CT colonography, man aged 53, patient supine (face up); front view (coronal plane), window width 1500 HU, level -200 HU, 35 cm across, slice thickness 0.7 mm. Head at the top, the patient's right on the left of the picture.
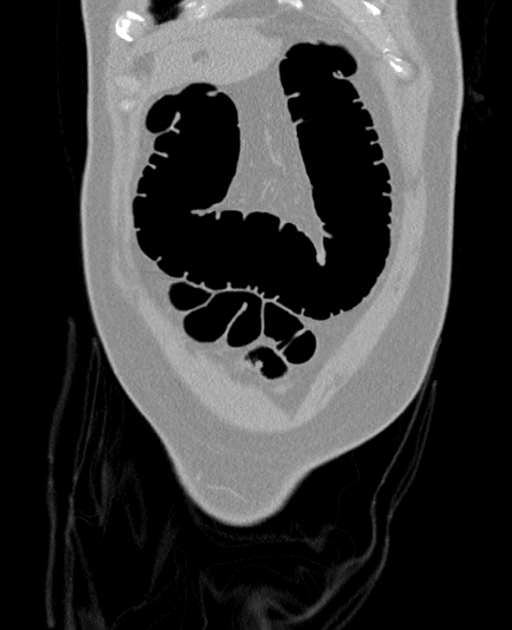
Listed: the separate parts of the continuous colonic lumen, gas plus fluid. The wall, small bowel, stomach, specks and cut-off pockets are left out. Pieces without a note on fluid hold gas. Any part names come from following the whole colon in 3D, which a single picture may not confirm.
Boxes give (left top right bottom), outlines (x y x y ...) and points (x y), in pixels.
Colon lumen: one piece.
1. Transverse colon near the right colic (hepatic) flexure, across the midline: outline (299 44 341 47 354 60 350 75 339 69 331 75 351 84 358 96 351 102 369 114 372 125 364 129 376 133 369 144 378 144 382 156 372 164 384 164 389 177 390 190 381 192 390 201 383 267 356 305 325 319 305 315 304 307 294 312 277 301 279 294 265 297 256 285 232 287 227 281 223 288 211 288 188 280 187 270 181 276 166 273 158 264 162 256 154 260 141 248 133 211 134 199 147 196 137 191 143 171 157 168 150 157 169 156 155 149 156 139 180 132 178 110 159 131 147 128 149 111 165 96 207 84 215 89 206 96 223 93 234 105 238 155 221 200 190 213 202 217 214 211 217 221 223 211 238 211 244 221 265 212 278 218 278 231 289 223 302 232 315 261 324 266 324 237 333 235 317 213 300 149 297 125 304 119 293 121 288 105 301 93 287 95 280 73 281 61); 4.6 cm wide.